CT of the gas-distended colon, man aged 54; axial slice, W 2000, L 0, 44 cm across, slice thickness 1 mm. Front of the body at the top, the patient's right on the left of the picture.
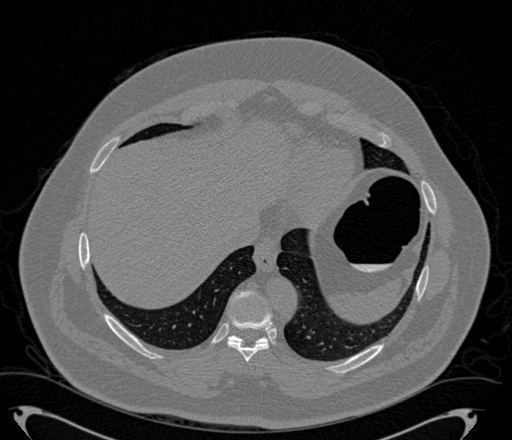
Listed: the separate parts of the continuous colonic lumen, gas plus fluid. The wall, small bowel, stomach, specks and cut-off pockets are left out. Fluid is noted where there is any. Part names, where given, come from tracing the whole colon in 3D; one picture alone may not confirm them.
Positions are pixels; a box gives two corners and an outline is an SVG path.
Patient supine: fluid settles along the posterior wall.
Height: about 21 cm above the iliac crests. The open lumen of the colon shows in one place.
1. Left colic (splenic) flexure, on the patient's left: x1=334 y1=176 x2=419 y2=271; 5.3 cm wide; fluid fills about 5%, contrast-tagged, about 420 HU, up to 8 mm deep, fluid at x1=352 y1=263 x2=390 y2=271.